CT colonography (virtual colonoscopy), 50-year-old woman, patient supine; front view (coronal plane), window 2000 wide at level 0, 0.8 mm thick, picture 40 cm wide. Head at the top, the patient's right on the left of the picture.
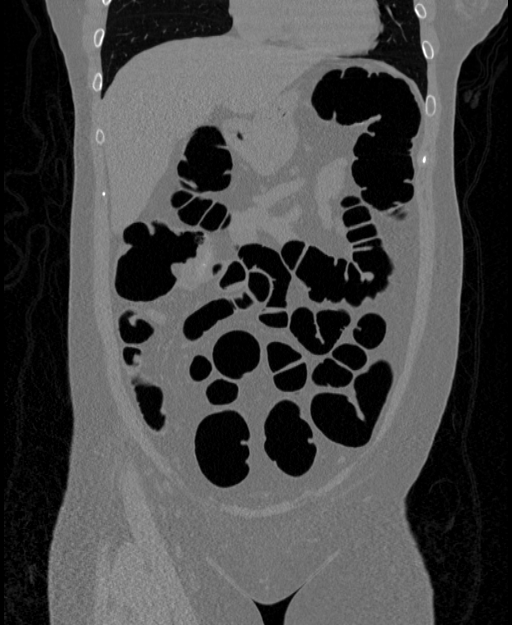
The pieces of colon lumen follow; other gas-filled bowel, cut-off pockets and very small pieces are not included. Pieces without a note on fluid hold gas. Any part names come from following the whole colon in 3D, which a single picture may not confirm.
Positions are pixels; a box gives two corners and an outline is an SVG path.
15 separate pieces of colon lumen.
| Part | Side | Place | Width |
| --- | --- | --- | --- |
| cecum near the ascending colon | on the patient's right | outline M134 223L144 224L150 236L156 232L153 223L164 225L178 237L185 232L202 233L194 237L198 240L193 256L169 265L175 278L173 285L151 300L128 299L119 294L115 285L118 261L133 246L125 241L124 231Z | 4.1 cm |
| transverse colon near the right colic (hepatic) flexure | on the patient's right | x1=172 y1=191 x2=191 y2=206 | 1.0 cm |
| ascending colon near the right colic (hepatic) flexure | on the patient's right | x1=178 y1=127 x2=231 y2=191 | 3.0 cm |
| transverse colon near the right colic (hepatic) flexure | on the patient's right | outline M196 197L201 201L210 200L211 203L204 210V212L196 223L190 224L182 221L179 214V210L189 204Z | 1.5 cm |
| sigmoid colon | on the patient's right | x1=195 y1=411 x2=248 y2=486 | 3.6 cm |
| transverse colon | on the patient's right | outline M215 204L224 206L226 210L225 214L218 224V226L214 230H208L200 224Z | 1.2 cm |
| sigmoid colon | near the midline | x1=213 y1=330 x2=259 y2=378 | 3.3 cm |
| sigmoid colon | near the midline | x1=265 y1=401 x2=315 y2=475 | 3.2 cm |
| transverse colon | on the patient's left | outline M292 241L302 242L304 245L295 261L293 268H290L289 265L285 262L281 251L286 243Z | 1.4 cm |
| transverse colon | on the patient's left | outline M377 238L380 241L378 246L390 265L386 283L380 290L373 296L365 295L357 305L349 303L344 296L336 301L326 296L321 301L311 299L309 292L312 288L296 274L310 246L332 257L334 266L339 259L346 261L343 272L345 282L349 279L351 263L360 281L370 283L374 273L362 271L353 254L370 251L374 246H354Z | 2.6 cm |
| sigmoid colon near the descending colon | on the patient's left | outline M380 361L388 366L391 379L368 440L358 446L332 440L312 418L313 398L322 393L341 394L353 406L356 417L365 421L354 384L359 375L367 373L372 365Z | 3.1 cm |
| descending colon running into the left colic (splenic) flexure | on the patient's left | outline M348 68H361L368 78L373 73L377 77L386 73L402 79L418 109L417 130L409 138L411 146L406 150L413 173L402 181L411 184L412 195L406 201H392L395 205L385 209L363 198L362 191L367 187L360 186L352 173V165L359 159L354 153L358 138L363 133L373 137L375 132L368 127L379 122L382 115L377 113L347 125L337 121L334 109L330 118L321 117L312 103L313 92L325 74L340 70L341 79Z | 3.9 cm |
| transverse colon | on the patient's left | x1=341 y1=197 x2=358 y2=206 | 0.7 cm |
| transverse colon | on the patient's left | x1=343 y1=206 x2=370 y2=226 | 1.3 cm |
| transverse colon | on the patient's left | outline M369 224L373 225L375 229L374 235L362 237L354 241L349 240L347 237L348 232L353 231L354 229L365 227Z | 0.9 cm |